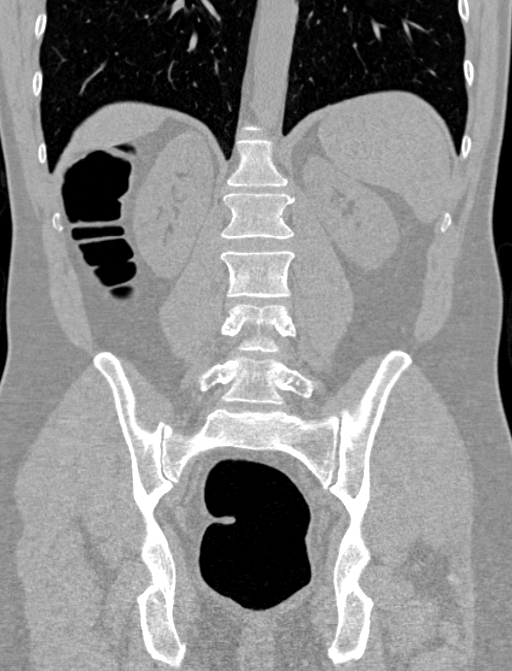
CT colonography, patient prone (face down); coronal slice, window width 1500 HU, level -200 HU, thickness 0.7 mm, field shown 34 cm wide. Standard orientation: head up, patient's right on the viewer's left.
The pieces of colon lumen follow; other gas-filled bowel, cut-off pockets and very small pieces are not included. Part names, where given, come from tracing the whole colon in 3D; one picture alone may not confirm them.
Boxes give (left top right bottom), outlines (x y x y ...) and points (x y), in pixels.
The open lumen of the colon shows in 5 places.
Hepatic flexure running into the ascending colon, on the patient's right, at (62 151 130 222): 3.7 cm wide, filled with gas. Ascending colon, on the patient's right, at (72 226 123 239): 0.7 cm wide, gas only. Ascending colon near the cecum, on the patient's right, at (80 239 135 285): 2.0 cm wide, gas-filled, no fluid. Cecum-ascending junction, on the patient's right, at (112 287 129 295): 0.5 cm wide, no fluid. Rectum near the sigmoid colon, across the midline, at (200 460 310 609): 6.0 cm wide, no fluid.